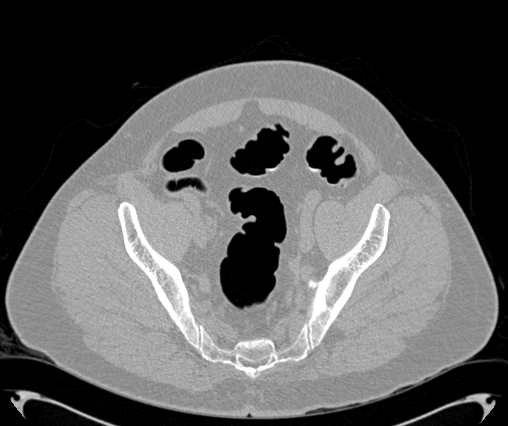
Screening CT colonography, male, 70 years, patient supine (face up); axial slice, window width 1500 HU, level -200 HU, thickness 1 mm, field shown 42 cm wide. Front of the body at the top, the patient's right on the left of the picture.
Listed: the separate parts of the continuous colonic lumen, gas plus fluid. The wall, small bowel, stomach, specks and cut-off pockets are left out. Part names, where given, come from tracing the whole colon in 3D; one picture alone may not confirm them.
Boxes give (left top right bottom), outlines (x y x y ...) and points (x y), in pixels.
Level: about 9 cm below the iliac crests. 3 separate pieces of colon lumen.
| Part | Side | Place | Width | Content |
| --- | --- | --- | --- | --- |
| sigmoid colon near the rectum | near the midline | (220 188 285 307) | 4.2 cm | no fluid |
| sigmoid colon | near the midline | outline (276 125 279 125 288 133 287 136 281 135 288 146 288 150 282 153 279 162 272 167 265 167 264 172 259 174 246 171 242 173 236 169 231 163 231 158 236 157 236 152 240 149 243 150 249 141 256 141 262 129 276 131) | 2.5 cm | gas-filled; some tagged residue lies along the wall |
| sigmoid colon | on the patient's left | outline (320 137 330 137 336 142 330 148 332 153 335 153 340 147 343 149 341 154 333 160 336 166 343 164 348 155 352 157 355 168 352 175 340 177 336 182 330 182 326 176 321 174 322 170 320 168 313 167 309 164 307 160 308 151) | 1.9 cm | gas-filled; some tagged residue lies along the wall |